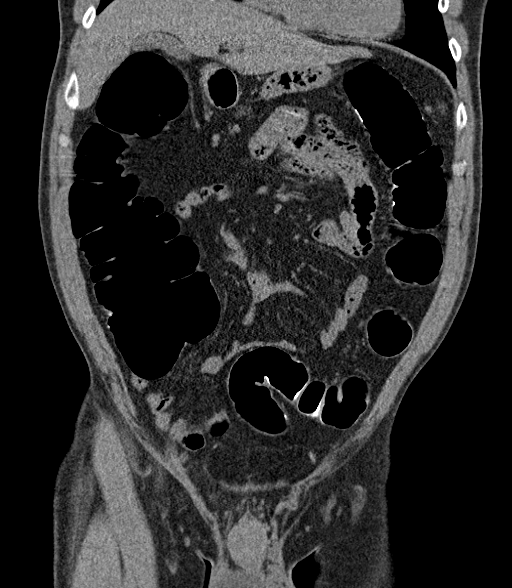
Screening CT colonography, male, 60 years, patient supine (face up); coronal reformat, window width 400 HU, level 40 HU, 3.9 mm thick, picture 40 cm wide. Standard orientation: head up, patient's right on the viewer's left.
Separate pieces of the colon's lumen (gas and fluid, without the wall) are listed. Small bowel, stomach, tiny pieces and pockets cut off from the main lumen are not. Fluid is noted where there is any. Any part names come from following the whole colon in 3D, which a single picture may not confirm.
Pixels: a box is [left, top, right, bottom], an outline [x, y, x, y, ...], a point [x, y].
The open lumen of the colon shows in 9 places.
| Part | Side | Place | Width | Content |
| --- | --- | --- | --- | --- |
| ascending colon running into the cecum | on the patient's right | outline [96, 125, 121, 138, 113, 162, 119, 178, 134, 182, 125, 206, 137, 198, 143, 205, 155, 201, 161, 209, 153, 217, 168, 215, 177, 226, 162, 244, 182, 237, 196, 249, 196, 261, 188, 264, 193, 269, 168, 283, 203, 274, 218, 302, 213, 328, 198, 340, 183, 340, 171, 366, 157, 377, 143, 377, 130, 366, 110, 324, 116, 311, 97, 295, 96, 285, 116, 274, 109, 271, 94, 281, 92, 269, 120, 256, 91, 263, 81, 248, 82, 239, 108, 222, 80, 236, 74, 232, 73, 185, 112, 182, 76, 170, 79, 157, 92, 156, 78, 151] | 5.9 cm | gas |
| right colic (hepatic) flexure | on the patient's right | [97, 53, 186, 134] | 4.6 cm | gas |
| sigmoid colon | near the midline | outline [266, 347, 288, 355, 292, 363, 303, 367, 306, 376, 292, 396, 274, 385, 266, 374, 262, 375, 262, 381, 255, 379, 252, 382, 255, 387, 268, 391, 269, 399, 279, 410, 282, 425, 277, 430, 264, 429, 247, 419, 238, 410, 230, 391, 232, 370, 238, 361, 244, 355] | 2.5 cm | gas, with bright residue at its wall |
| sigmoid colon | on the patient's left | outline [313, 383, 318, 383, 322, 385, 323, 389, 315, 408, 307, 412, 302, 410, 299, 404, 303, 394, 307, 388] | 1.4 cm | gas-filled; some tagged residue lies along the wall |
| sigmoid colon | on the patient's left | outline [354, 383, 358, 384, 360, 387, 359, 393, 364, 404, 363, 409, 347, 426, 338, 426, 324, 421, 323, 413, 329, 389, 332, 388, 334, 390, 334, 404, 337, 408, 340, 408, 349, 387] | 1.6 cm | gas |
| descending colon running into the splenic flexure | on the patient's left | outline [363, 65, 379, 68, 400, 85, 414, 103, 425, 129, 426, 147, 397, 165, 388, 164, 375, 150, 372, 130, 349, 95, 347, 79] | 4.1 cm | gas |
| sigmoid-descending junction | on the patient's left | [369, 312, 410, 354] | 2.7 cm | gas |
| descending colon | on the patient's left | [387, 236, 440, 282] | 3.2 cm | gas |
| descending colon | on the patient's left | [393, 148, 445, 226] | 3.7 cm | gas |